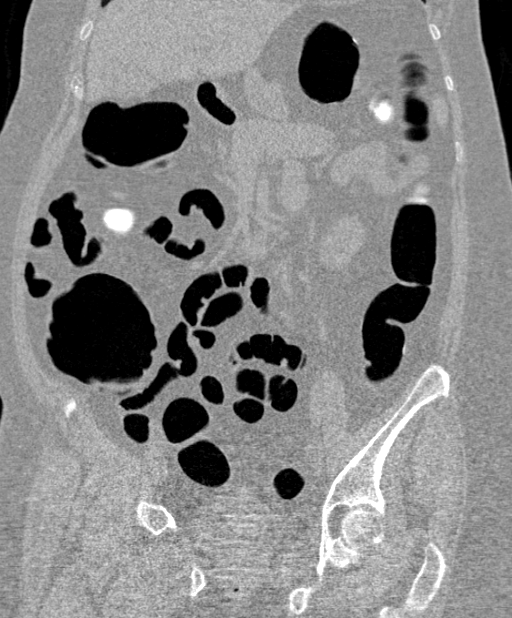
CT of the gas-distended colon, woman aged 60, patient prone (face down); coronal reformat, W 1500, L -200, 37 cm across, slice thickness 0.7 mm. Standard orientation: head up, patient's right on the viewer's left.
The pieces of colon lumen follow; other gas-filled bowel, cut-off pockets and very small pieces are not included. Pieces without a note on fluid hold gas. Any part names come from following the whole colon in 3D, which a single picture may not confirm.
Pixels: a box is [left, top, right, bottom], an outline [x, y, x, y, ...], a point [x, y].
The open lumen of the colon shows in 9 places.
1. Colonic loop, on the patient's right: [47, 274, 156, 382]; 6.8 cm wide.
2. Colonic loop, on the patient's right: [82, 102, 188, 165]; 4.0 cm wide.
3. Colonic loop, on the patient's right: [104, 209, 133, 233]; 1.6 cm wide; filled with fluid, contrast-tagged, about 1010 HU.
4. Colonic loop, on the patient's right: [163, 398, 207, 442]; 2.7 cm wide.
5. Colonic loop, on the patient's right: [178, 442, 228, 485]; 2.7 cm wide.
6. Colonic loop, near the midline: [274, 469, 303, 498]; 1.8 cm wide.
7. Colonic loop, on the patient's left: [299, 23, 358, 102]; 4.0 cm wide.
8. Colonic loop, on the patient's left: outline [405, 205, 426, 205, 431, 210, 434, 262, 430, 283, 425, 285, 428, 294, 414, 319, 402, 322, 385, 318, 386, 324, 399, 327, 403, 334, 401, 354, 391, 373, 373, 380, 367, 374, 372, 362, 365, 355, 362, 331, 370, 305, 395, 284, 423, 285, 401, 279, 392, 264, 394, 227]; 3.1 cm wide.
9. Colonic loop, on the patient's left: [406, 99, 426, 139]; 1.4 cm wide.